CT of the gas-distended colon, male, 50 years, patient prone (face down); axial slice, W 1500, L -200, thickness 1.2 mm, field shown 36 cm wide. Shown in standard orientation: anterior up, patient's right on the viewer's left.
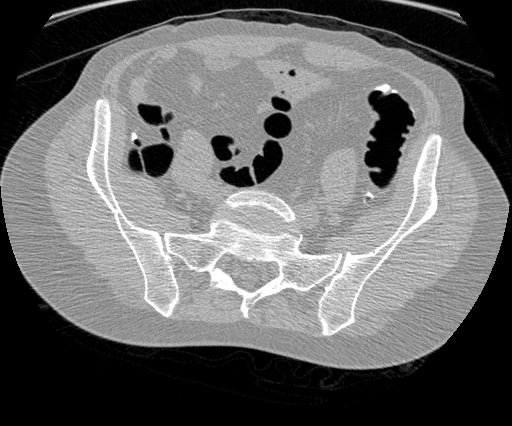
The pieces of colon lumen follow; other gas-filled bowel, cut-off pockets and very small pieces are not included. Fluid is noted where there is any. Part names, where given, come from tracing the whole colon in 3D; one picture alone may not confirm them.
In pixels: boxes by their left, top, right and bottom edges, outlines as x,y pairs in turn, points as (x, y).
The slice lies about 5 cm below the top of the iliac crests. The open lumen of the colon shows in 3 places.
| Part | Side | Place | Width | Content |
| --- | --- | --- | --- | --- |
| colonic loop | on the patient's right | (l=129, t=151, r=141, b=170) | 0.7 cm | gas |
| colonic loop | on the patient's right | (l=142, t=144, r=172, b=175) | 1.8 cm | gas |
| colonic loop | on the patient's left | outline (385,84,394,89,407,104,413,123,405,126,406,132,400,133,404,139,397,150,400,155,395,170,387,183,380,186,373,181,370,173,379,174,382,169,368,165,365,157,370,150,368,142,377,140,370,132,381,119,369,97,376,87) | 2.0 cm | fluid fills about 5%, contrast-tagged, about 800 HU, up to 8 mm deep, fluid at (l=374, t=84, r=396, b=95) |